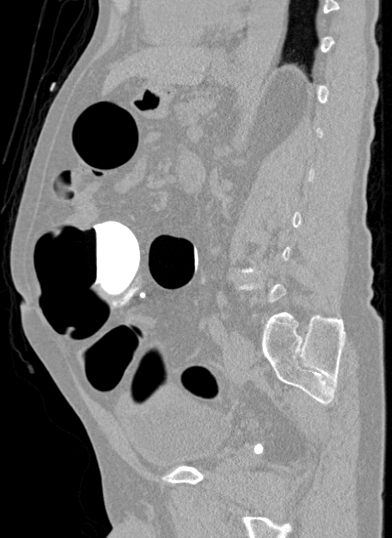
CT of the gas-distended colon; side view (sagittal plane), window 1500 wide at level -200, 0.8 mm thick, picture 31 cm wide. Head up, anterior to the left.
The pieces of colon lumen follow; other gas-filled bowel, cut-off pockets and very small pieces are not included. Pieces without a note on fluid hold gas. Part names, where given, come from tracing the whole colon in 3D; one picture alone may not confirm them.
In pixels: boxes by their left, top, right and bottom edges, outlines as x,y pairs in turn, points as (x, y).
The fluid lies against the back wall of the bowel, so the patient is supine (lying on the back).
The plane lies 3 cm left of the midline. 6 separate pieces of colon lumen.
1. Loop of colon: (l=34, t=226, r=139, b=338); 4.8 cm wide; fluid fills about 30%, tagged bright, near 950 HU, up to 37 mm deep, fluid at (l=93, t=226, r=139, b=284).
2. Loop of colon: (l=73, t=101, r=137, b=168); 4.9 cm wide.
3. Loop of colon: (l=85, t=326, r=137, b=390); 3.2 cm wide.
4. Loop of colon: outline (150,351,154,351,160,358,164,372,163,379,147,397,138,401,135,400,133,396,132,384,141,361); 2.1 cm wide.
5. Loop of colon: (l=149, t=235, r=197, b=288); 3.6 cm wide; fluid fills about 5%, contrast-tagged, about 680 HU, up to 3 mm deep, fluid at (l=194, t=250, r=197, b=271).
6. Loop of colon: (l=182, t=367, r=217, b=398); 2.1 cm wide.